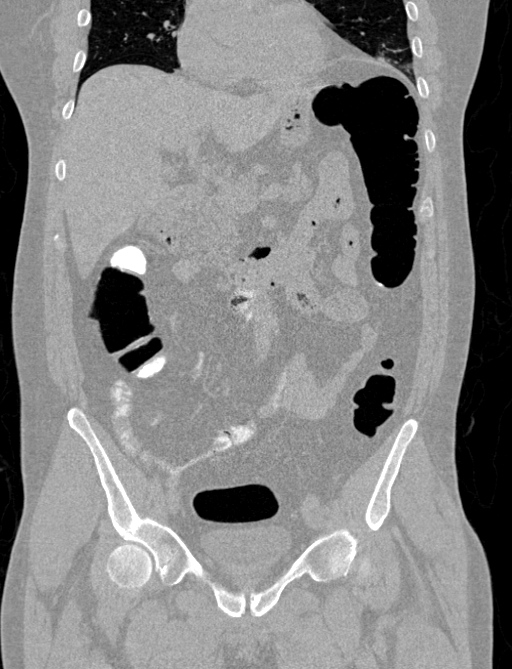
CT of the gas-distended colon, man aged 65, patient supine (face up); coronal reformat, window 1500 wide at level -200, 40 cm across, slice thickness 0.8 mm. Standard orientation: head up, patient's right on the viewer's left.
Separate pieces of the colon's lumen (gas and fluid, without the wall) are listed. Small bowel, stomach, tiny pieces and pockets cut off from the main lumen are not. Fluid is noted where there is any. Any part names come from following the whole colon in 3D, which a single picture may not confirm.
Pixels: a box is [left, top, right, bottom], an outline [x, y, x, y, ...], a point [x, y].
The open lumen of the colon shows in 4 places.
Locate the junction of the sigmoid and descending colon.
On the patient's left, [354, 375, 394, 435], 2.1 cm wide.
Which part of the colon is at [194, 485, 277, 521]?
Sigmoid colon, 2.8 cm wide.
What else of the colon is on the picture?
Ascending colon, on the patient's right, outline [126, 246, 138, 248, 144, 258, 144, 272, 128, 274, 142, 284, 139, 293, 144, 297, 148, 324, 153, 328, 136, 343, 146, 345, 153, 338, 159, 339, 161, 347, 155, 352, 165, 358, 161, 368, 147, 377, 137, 376, 141, 364, 128, 370, 119, 361, 130, 349, 109, 351, 99, 320, 91, 316, 103, 271, 113, 254], 3.9 cm wide, 25% of it is fluid, tagged (850 HU), fluid at [106, 247, 145, 274], [123, 335, 146, 350] and [137, 353, 165, 377].
Descending colon running into the splenic flexure, on the patient's left, outline [377, 77, 399, 81, 408, 93, 403, 97, 412, 98, 418, 117, 414, 134, 402, 134, 404, 140, 415, 142, 414, 160, 418, 161, 413, 169, 417, 179, 410, 184, 415, 193, 411, 205, 406, 207, 412, 211, 416, 229, 412, 236, 414, 253, 409, 272, 392, 287, 385, 286, 373, 274, 371, 261, 378, 254, 371, 241, 371, 211, 375, 205, 370, 200, 351, 134, 340, 122, 322, 122, 313, 110, 314, 99, 322, 89, 340, 89, 344, 84, 357, 88], 5.1 cm wide.